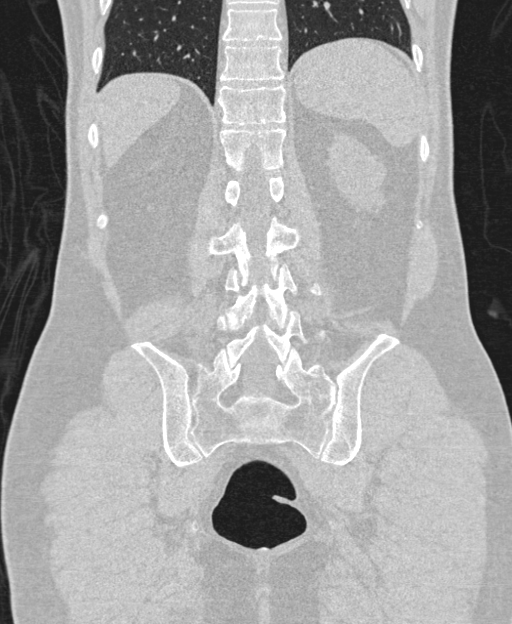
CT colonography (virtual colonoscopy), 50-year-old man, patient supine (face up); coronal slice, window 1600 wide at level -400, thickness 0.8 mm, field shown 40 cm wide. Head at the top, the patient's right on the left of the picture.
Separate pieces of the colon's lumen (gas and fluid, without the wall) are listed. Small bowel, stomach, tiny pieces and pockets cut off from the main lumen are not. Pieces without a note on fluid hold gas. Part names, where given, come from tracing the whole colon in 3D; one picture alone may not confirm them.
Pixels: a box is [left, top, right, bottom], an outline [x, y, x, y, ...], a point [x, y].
One piece of colon lumen.
| Part | Side | Place | Width |
| --- | --- | --- | --- |
| rectum | across the midline | [212, 461, 305, 547] | 4.6 cm |